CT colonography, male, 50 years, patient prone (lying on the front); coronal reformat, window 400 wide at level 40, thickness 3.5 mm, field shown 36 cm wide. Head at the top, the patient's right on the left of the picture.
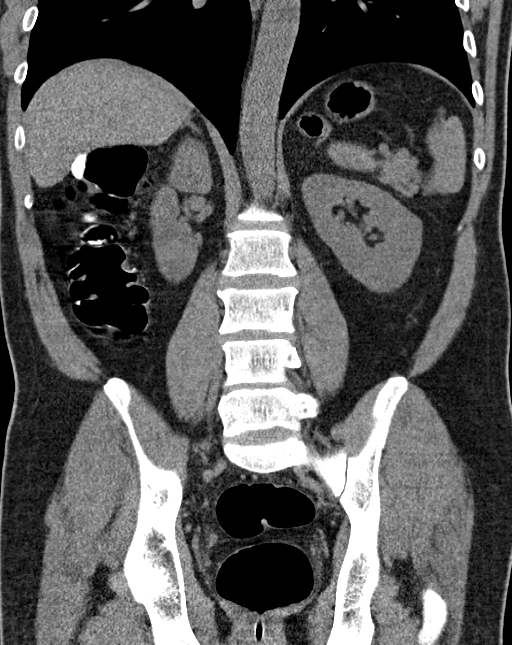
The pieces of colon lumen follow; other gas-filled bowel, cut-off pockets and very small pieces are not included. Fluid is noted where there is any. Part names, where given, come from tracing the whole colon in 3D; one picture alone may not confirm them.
Pixels: a box is [left, top, right, bottom], an outline [x, y, x, y, ...], a point [x, y].
Colon lumen: 6 pieces.
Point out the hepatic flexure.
On the patient's right, [88, 146, 146, 193], 3.0 cm wide; on the patient's right, [102, 198, 124, 209], 0.7 cm wide.
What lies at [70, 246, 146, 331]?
Ascending colon near the cecum, 2.2 cm wide.
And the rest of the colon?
Ascending colon, on the patient's right, [80, 226, 113, 243], 1.1 cm wide, part gas, part fluid.
Sigmoid colon near the rectum, near the midline, [217, 485, 313, 536], 3.0 cm wide.
Rectum, near the midline, [217, 545, 311, 610], 4.3 cm wide.